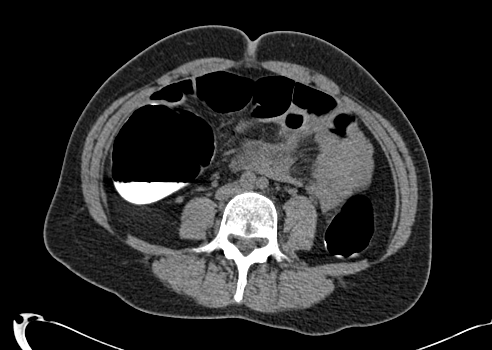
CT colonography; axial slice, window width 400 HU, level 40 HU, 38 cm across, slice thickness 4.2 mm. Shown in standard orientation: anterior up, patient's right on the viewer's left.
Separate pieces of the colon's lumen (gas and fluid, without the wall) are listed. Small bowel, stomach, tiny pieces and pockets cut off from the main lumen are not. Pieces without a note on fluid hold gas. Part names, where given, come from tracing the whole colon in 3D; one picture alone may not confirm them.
Pixels: a box is [left, top, right, bottom], an outline [x, y, x, y, ...], a point [x, y].
Position: supine, as the fluid layers on the back side.
The slice lies about 2 cm above the top of the iliac crests. 2 separate pieces of colon lumen.
Ascending colon, on the patient's right, at [113, 106, 212, 203]: 6.3 cm wide, about 15% fluid, contrast-tagged, about 610 HU, up to 20 mm deep, fluid at [116, 179, 188, 203]. Descending colon, on the patient's left, at [326, 198, 371, 254]: 3.0 cm wide.